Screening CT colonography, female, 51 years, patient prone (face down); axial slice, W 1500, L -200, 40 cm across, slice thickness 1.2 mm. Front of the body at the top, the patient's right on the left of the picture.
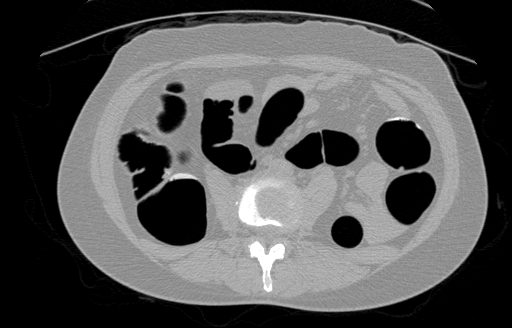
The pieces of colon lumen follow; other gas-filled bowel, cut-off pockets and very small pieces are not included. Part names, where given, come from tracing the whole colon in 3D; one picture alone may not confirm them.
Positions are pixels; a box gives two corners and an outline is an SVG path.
The slice lies about 4 cm above the iliac crests. The open lumen of the colon shows in 6 places.
Ascending colon near the cecum, on the patient's right, at outline M126 134H133L146 144L163 147L168 156V166L162 168L161 180L138 198L135 194L138 187H134L133 177L142 173L146 168L144 166L137 167L131 171L129 161L122 160L120 157V140Z: 2.0 cm wide, gas-filled, no fluid. Ascending colon, on the patient's right, at x1=138 y1=179 x2=205 y2=244: 4.5 cm wide, gas-filled; some tagged residue lies along the wall. Cecum near the ascending colon, on the patient's right, at x1=160 y1=96 x2=184 y2=130: 1.5 cm wide, no fluid. Descending colon, on the patient's left, at x1=332 y1=216 x2=362 y2=247: 2.3 cm wide, no fluid. Transverse colon, on the patient's left, at x1=376 y1=116 x2=429 y2=168: 3.5 cm wide, 5% of it is fluid, tagged (270 HU), up to 5 mm deep, fluid at x1=388 y1=116 x2=409 y2=121. Transverse colon, on the patient's left, at x1=386 y1=172 x2=435 y2=223: 3.3 cm wide, gas-filled, no fluid.